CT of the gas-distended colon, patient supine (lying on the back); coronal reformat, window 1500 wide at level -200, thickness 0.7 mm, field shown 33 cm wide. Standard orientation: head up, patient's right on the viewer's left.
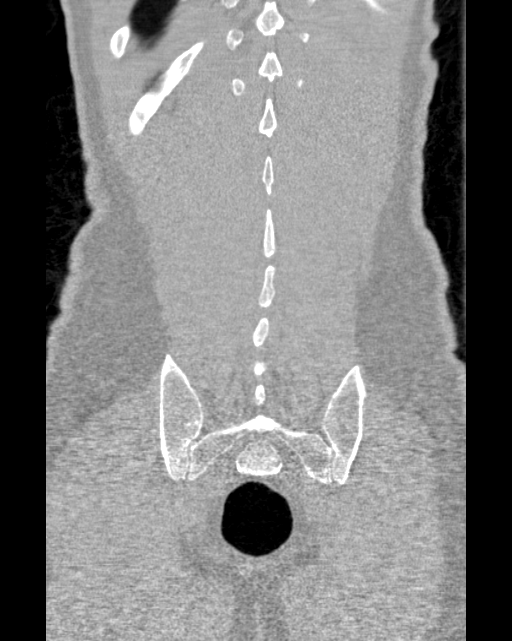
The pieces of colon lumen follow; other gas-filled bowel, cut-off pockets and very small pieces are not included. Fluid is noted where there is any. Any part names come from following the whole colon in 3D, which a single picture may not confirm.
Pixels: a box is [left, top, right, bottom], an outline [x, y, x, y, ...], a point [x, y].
The open lumen of the colon shows in one place.
| Part | Side | Place | Width |
| --- | --- | --- | --- |
| rectum near the sigmoid colon | near the midline | [222, 482, 291, 554] | 4.3 cm |